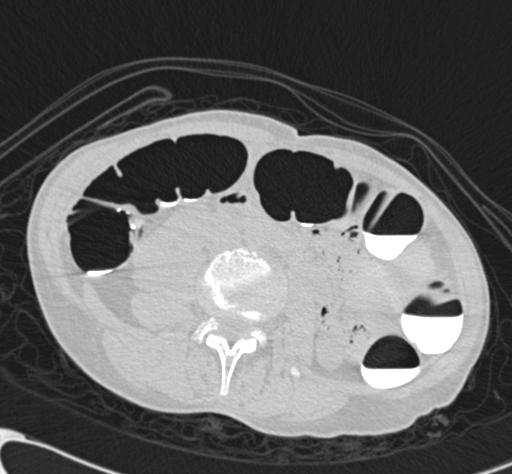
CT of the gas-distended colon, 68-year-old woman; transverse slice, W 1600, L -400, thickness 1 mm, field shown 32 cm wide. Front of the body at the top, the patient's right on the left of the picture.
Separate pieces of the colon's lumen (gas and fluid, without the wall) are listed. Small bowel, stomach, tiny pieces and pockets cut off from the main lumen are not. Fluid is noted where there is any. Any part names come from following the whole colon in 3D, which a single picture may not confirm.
Positions are pixels; a box gives two corners and an outline is an SVG path.
Position: supine (face up), as the fluid layers on the back side.
Level: about 2 cm above the top of the iliac crests. 8 separate pieces of colon lumen.
Ascending colon near the right colic (hepatic) flexure, on the patient's right, at x1=68 y1=200 x2=131 y2=276: 3.6 cm wide, about 5% fluid, tagged bright, near 830 HU, up to 6 mm deep, fluid at x1=86 y1=268 x2=111 y2=276. Transverse colon running into the right colic (hepatic) flexure, on the patient's right, at outline M192 135L228 137L242 144L245 164L229 186L213 192L206 188L196 200L171 206H162L161 199L156 197L157 208L153 212H142L130 202L84 195L91 183L110 167L121 178L118 163L135 151L158 141L169 139L176 143L179 138Z: 3.8 cm wide, a little fluid, tagged (620 HU), fluid at x1=160 y1=196 x2=196 y2=206. Transverse colon, on the patient's left, at x1=254 y1=150 x2=352 y2=226: 3.8 cm wide, a trace of fluid. Transverse colon, on the patient's left, at x1=354 y1=184 x2=366 y2=203: 0.6 cm wide. Descending colon, on the patient's left, at x1=363 y1=337 x2=418 y2=387: 3.0 cm wide, fluid fills about 40%, tagged (1060 HU), up to 14 mm deep, fluid at x1=363 y1=365 x2=418 y2=387. Transverse colon, on the patient's left, at x1=364 y1=192 x2=383 y2=229: 0.5 cm wide. Transverse colon, on the patient's left, at outline M401 193L413 198L420 207L421 225L416 236L395 257L381 259L368 249L364 234L371 232L391 202Z: 2.5 cm wide, 40% of it is fluid, tagged bright, near 1120 HU, up to 18 mm deep, fluid at x1=364 y1=232 x2=416 y2=259. Transverse colon, on the patient's left, at x1=403 y1=299 x2=461 y2=352: 2.8 cm wide, 75% of it is fluid, tagged bright, near 1200 HU, up to 25 mm deep, fluid at x1=403 y1=313 x2=461 y2=352.
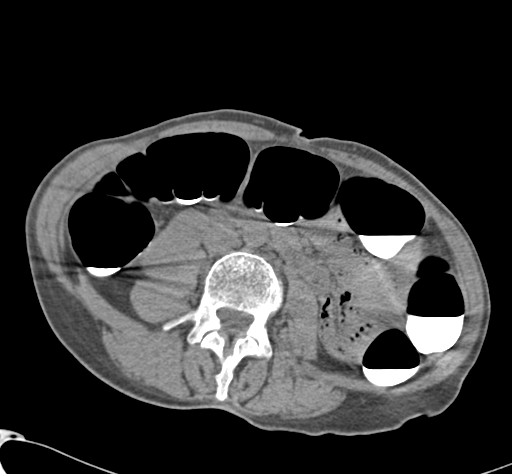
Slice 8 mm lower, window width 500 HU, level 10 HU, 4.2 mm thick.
Colon lumen: 8 pieces.
Ascending colon near the right colic (hepatic) flexure, on the patient's right, at x1=70 y1=194 x2=153 y2=274: 3.9 cm wide, fluid fills about 5%, tagged (1560 HU), up to 6 mm deep, fluid at x1=88 y1=265 x2=118 y2=274. Right colic (hepatic) flexure, on the patient's right, at x1=99 y1=174 x2=124 y2=193: 1.0 cm wide. Transverse colon running into the right colic (hepatic) flexure, on the patient's right, at x1=118 y1=134 x2=247 y2=204: 4.0 cm wide, a little fluid, tagged (840 HU), up to 6 mm deep, fluid at x1=177 y1=196 x2=207 y2=204. Transverse colon, on the patient's left, at x1=246 y1=148 x2=338 y2=221: 4.0 cm wide, gas-filled; some tagged residue lies along the wall. Transverse colon, on the patient's left, at x1=343 y1=179 x2=423 y2=258: 3.9 cm wide, about 20% fluid, contrast-tagged, about 1130 HU, up to 16 mm deep, fluid at x1=360 y1=233 x2=414 y2=258. Descending colon, on the patient's left, at x1=364 y1=331 x2=417 y2=385: 3.0 cm wide, 35% of it is fluid, tagged (1060 HU), up to 13 mm deep, fluid at x1=364 y1=365 x2=417 y2=385. Transverse colon, on the patient's left, at x1=409 y1=275 x2=462 y2=352: 3.3 cm wide, about 50% fluid, contrast-tagged, about 1400 HU, up to 25 mm deep, fluid at x1=409 y1=313 x2=462 y2=352. Transverse colon, on the patient's left, at x1=421 y1=260 x2=445 y2=273: 0.7 cm wide.
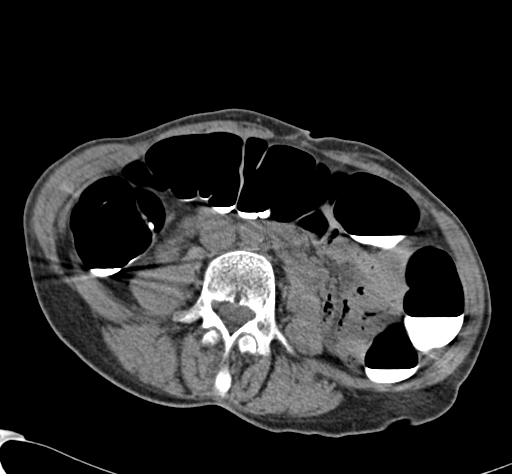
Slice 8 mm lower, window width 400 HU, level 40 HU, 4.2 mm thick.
The open lumen of the colon shows in 8 places.
Ascending colon near the right colic (hepatic) flexure, on the patient's right, at outline M109 178L120 180L129 189L135 215L149 240L117 271L99 275L91 270L78 250L72 215L79 206L86 208L90 216L106 207L113 198L95 200L83 195L96 183Z: 3.6 cm wide, about 5% fluid, tagged bright, near 1570 HU, up to 6 mm deep, fluid at x1=91 y1=266 x2=119 y2=275. Transverse colon running into the right colic (hepatic) flexure, on the patient's right, at x1=127 y1=164 x2=147 y2=180: 1.0 cm wide. Ascending colon, on the patient's right, at outline M140 191L152 195L161 206L162 219L159 226L156 228L155 223L150 218L142 205L139 196Z: 1.0 cm wide, gas, with bright residue at its wall. Transverse colon near the right colic (hepatic) flexure, near the midline, at x1=146 y1=134 x2=240 y2=211: 3.4 cm wide, a little fluid, tagged (1040 HU), up to 5 mm deep, fluid at x1=214 y1=204 x2=234 y2=211. Transverse colon, on the patient's left, at x1=238 y1=139 x2=327 y2=220: 3.6 cm wide, fluid fills about 5%, tagged bright, near 1040 HU, up to 6 mm deep, fluid at x1=238 y1=208 x2=269 y2=217. Transverse colon, on the patient's left, at x1=335 y1=174 x2=416 y2=245: 4.0 cm wide, fluid fills about 10%, tagged (1080 HU), up to 8 mm deep, fluid at x1=352 y1=233 x2=404 y2=245. Descending colon, on the patient's left, at x1=366 y1=340 x2=415 y2=381: 2.3 cm wide, fluid fills about 35%, contrast-tagged, about 1070 HU, up to 10 mm deep, fluid at x1=367 y1=366 x2=414 y2=381. Transverse colon, on the patient's left, at x1=405 y1=250 x2=462 y2=349: 3.5 cm wide, about 35% fluid, contrast-tagged, about 1200 HU, up to 23 mm deep, fluid at x1=407 y1=313 x2=462 y2=349.